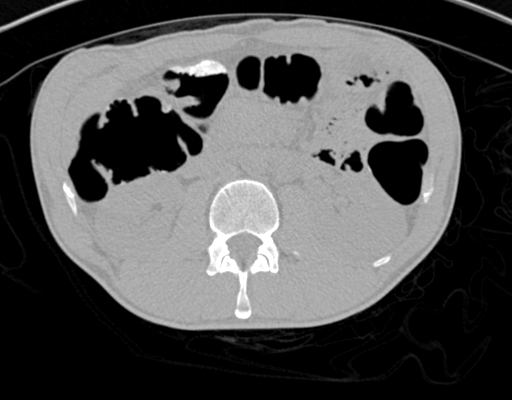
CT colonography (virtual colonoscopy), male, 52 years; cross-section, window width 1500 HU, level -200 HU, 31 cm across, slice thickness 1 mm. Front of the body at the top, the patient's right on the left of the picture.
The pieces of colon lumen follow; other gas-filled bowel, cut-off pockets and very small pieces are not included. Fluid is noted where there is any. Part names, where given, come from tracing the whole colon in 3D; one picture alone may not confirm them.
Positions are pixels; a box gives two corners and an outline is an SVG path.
The fluid lies against the front wall of the bowel, so the patient is prone (lying on the front).
Level: about 9 cm above the top of the iliac crests. The open lumen of the colon shows in 6 places.
Hepatic flexure running into the ascending colon, on the patient's right, at outline M146 96L159 102L162 113L173 111L194 131L201 139L200 150L191 154L187 143L177 134L176 142L185 155L181 164L171 170L149 165L148 173L117 183L110 167L91 158L90 164L106 184V191L98 199L83 198L69 168L80 148L84 125L98 115L96 128H103L110 120L107 112L115 101L124 100L132 116L137 117L135 100Z: 3.5 cm wide. Hepatic flexure, on the patient's right, at outline M204 60L214 61L225 69L222 74L226 75L227 84L212 111L206 116H196L184 109L198 106L201 103L200 98L191 94L177 96L175 93L181 86L180 78H168L165 75L173 67H187Z: 2.4 cm wide, fluid fills about 30%, tagged (480 HU), up to 11 mm deep, fluid at x1=171 y1=60 x2=225 y2=77. Transverse colon, near the midline, at x1=237 y1=57 x2=259 y2=88: 1.4 cm wide. Transverse colon, on the patient's left, at x1=264 y1=54 x2=320 y2=102: 2.1 cm wide. Transverse colon, on the patient's left, at outline M397 82L408 86L412 97L411 104L419 110L422 117L420 130L414 134H398L389 131L381 133L372 129L366 122L367 111L370 108L384 114L388 92Z: 2.0 cm wide. Descending colon, on the patient's left, at x1=368 y1=140 x2=427 y2=203: 2.8 cm wide.